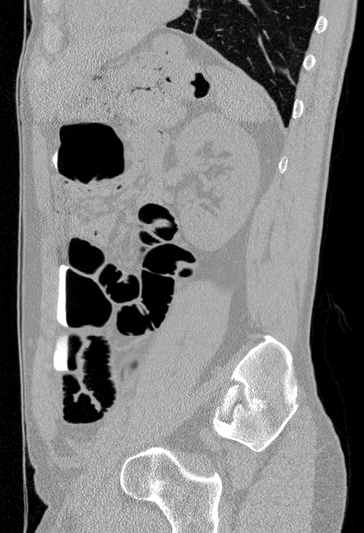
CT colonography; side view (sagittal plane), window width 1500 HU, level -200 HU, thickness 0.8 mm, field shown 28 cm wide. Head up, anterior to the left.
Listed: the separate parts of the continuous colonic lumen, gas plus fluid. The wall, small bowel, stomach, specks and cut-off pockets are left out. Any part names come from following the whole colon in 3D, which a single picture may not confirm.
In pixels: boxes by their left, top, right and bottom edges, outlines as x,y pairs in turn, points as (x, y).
The fluid lies against the front wall of the bowel, so the patient is prone (lying on the front).
The plane lies 5 cm left of the midline. The open lumen of the colon shows in 3 places.
1. Loop of colon: (l=53, t=123, r=123, b=182); 4.0 cm wide; under 5% fluid, contrast-tagged, about 640 HU, up to 5 mm deep, fluid at (l=53, t=153, r=58, b=169).
2. Loop of colon: outline (73,336,77,337,80,343,78,349,74,354,75,368,59,370,55,367,55,355,57,353,61,353,64,350,64,348,60,346,65,340,64,347,66,356,70,356,70,351,72,350,70,346,70,338); 1.2 cm wide; 50% of it is fluid, tagged bright, near 940 HU, up to 12 mm deep, fluid at (l=55, t=340, r=69, b=370).
3. Loop of colon: (l=57, t=267, r=110, b=326); 3.5 cm wide; 20% of it is fluid, tagged bright, near 860 HU, up to 10 mm deep, fluid at (l=57, t=267, r=69, b=325).